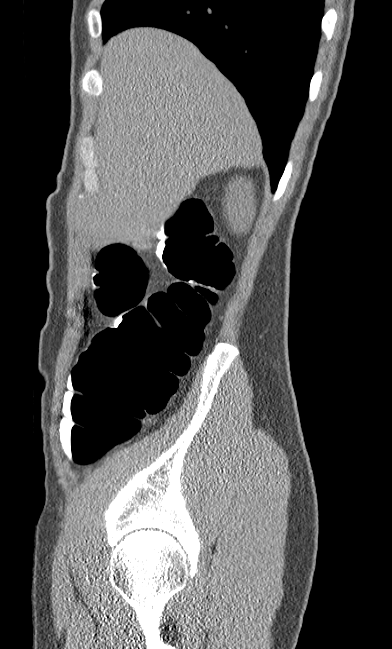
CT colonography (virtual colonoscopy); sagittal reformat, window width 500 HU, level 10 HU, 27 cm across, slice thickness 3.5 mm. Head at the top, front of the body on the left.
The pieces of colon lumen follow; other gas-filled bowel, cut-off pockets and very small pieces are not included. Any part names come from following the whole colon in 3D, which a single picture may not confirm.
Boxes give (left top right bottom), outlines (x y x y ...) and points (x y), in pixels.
Position: prone (lying on the front), as the fluid layers on the front side.
The plane lies 10 cm right of the midline. The open lumen of the colon shows in 4 places.
| Part | Place | Width | Content |
| --- | --- | --- | --- |
| cecum near the ascending colon | outline (174 284 188 286 204 301 209 312 199 348 194 354 185 349 181 353 188 358 186 371 166 371 176 379 174 392 159 410 149 412 144 406 143 416 130 413 128 416 138 427 127 437 89 460 70 458 61 441 69 375 98 334 118 329 123 317 137 308 146 312 157 329 165 331 149 308 154 294 165 294 181 314 189 317 168 291) | 5.7 cm | 5% of it is fluid, contrast-tagged, about 1090 HU, up to 10 mm deep, fluid at (61 375 74 458) |
| transverse colon | (94 245 145 315) | 3.1 cm | no fluid |
| right colic (hepatic) flexure running into the ascending colon | outline (189 200 199 200 210 217 212 228 202 236 215 237 213 247 222 244 231 254 232 275 220 287 197 281 194 277 178 277 169 270 164 259 158 257 159 242 161 239 167 242 171 237 170 233 159 235 159 230 166 228) | 3.2 cm | 5% of it is fluid, contrast-tagged, about 1440 HU, up to 7 mm deep, fluid at (158 227 165 236) and (157 239 166 259) |
| ascending colon | (197 287 215 300) | 0.5 cm | no fluid |